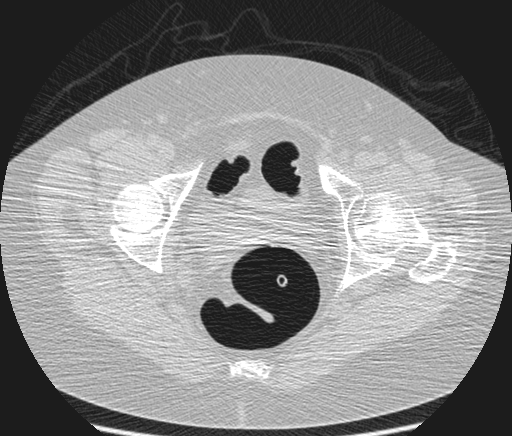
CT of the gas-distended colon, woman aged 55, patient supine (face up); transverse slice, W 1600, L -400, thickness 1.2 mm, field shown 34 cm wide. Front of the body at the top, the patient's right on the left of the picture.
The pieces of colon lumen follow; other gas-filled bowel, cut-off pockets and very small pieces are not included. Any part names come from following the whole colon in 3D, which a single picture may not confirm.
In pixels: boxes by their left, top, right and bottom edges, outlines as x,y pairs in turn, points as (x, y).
Level: about 14 cm below the top of the iliac crests. The open lumen of the colon shows in 2 places.
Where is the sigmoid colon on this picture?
Near the midline, (l=262, t=142, r=299, b=194), 1.9 cm wide, gas only.
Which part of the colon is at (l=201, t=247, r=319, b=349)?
Rectum near the sigmoid colon, 4.2 cm wide, gas-filled, no fluid.